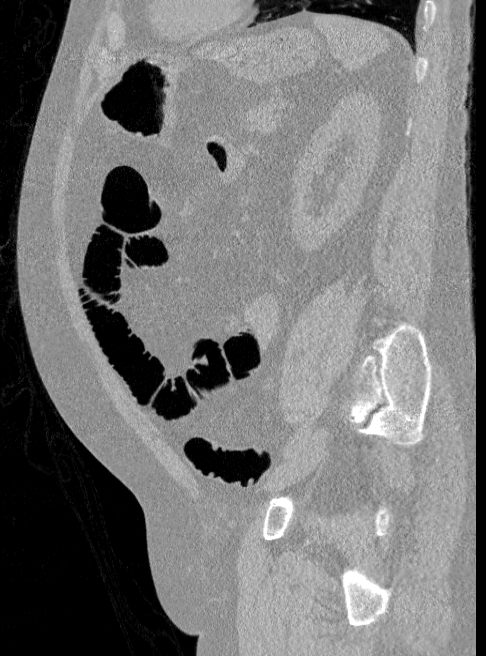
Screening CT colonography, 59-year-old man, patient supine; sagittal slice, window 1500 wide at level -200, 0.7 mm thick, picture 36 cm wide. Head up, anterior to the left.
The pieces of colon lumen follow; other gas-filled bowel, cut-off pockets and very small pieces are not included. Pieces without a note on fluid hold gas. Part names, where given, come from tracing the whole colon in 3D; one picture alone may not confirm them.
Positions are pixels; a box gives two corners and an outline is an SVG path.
The plane lies 6 cm left of the midline. Colon lumen: 2 pieces.
1. Colon: x1=102 y1=166 x2=160 y2=232; 3.4 cm wide.
2. Colon: outline M196 438L210 444L214 452L218 448L222 452L241 453L252 449L259 457L264 452L269 459L268 467L254 481L252 476L249 477L246 485L243 486L240 479L228 482L220 475L215 476L213 471L204 474L196 468V464L184 450L187 442Z; 2.1 cm wide.